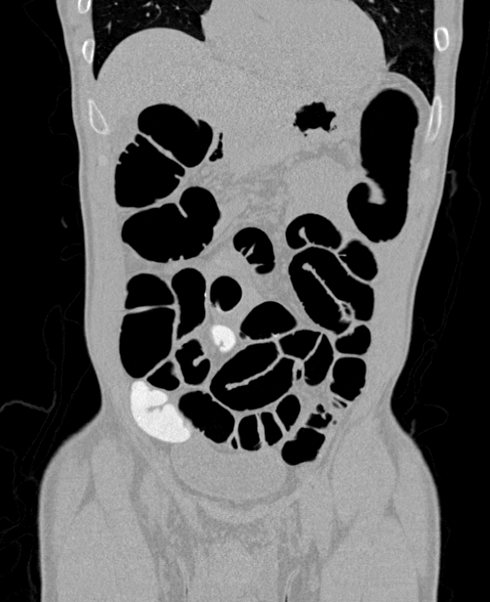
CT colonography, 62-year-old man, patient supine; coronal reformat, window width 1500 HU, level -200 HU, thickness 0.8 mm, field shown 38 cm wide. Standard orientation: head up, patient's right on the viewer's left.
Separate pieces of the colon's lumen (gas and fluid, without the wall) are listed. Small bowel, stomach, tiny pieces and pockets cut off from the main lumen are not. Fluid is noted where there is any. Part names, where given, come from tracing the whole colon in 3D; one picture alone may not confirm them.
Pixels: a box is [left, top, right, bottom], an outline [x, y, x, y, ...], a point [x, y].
The open lumen of the colon shows in 13 places.
Transverse colon, on the patient's right, at outline [137, 135, 179, 165, 183, 174, 173, 174, 178, 182, 166, 196, 155, 198, 144, 206, 123, 206, 116, 199, 116, 168, 122, 163, 119, 160, 121, 155, 129, 153, 126, 147, 131, 143, 136, 146, 140, 144, 136, 141]: 4.0 cm wide. Cecum, on the patient's right, at [120, 307, 174, 377]: 3.9 cm wide. Transverse colon, on the patient's right, at outline [190, 187, 207, 190, 219, 214, 211, 228, 211, 239, 201, 244, 203, 248, 196, 255, 184, 258, 181, 254, 177, 259, 169, 257, 166, 261, 156, 261, 143, 257, 123, 240, 124, 223, 137, 213, 174, 204, 186, 218, 188, 215, 180, 200]: 4.1 cm wide. Cecum, on the patient's right, at [125, 274, 173, 308]: 2.5 cm wide. Transverse colon near the right colic (hepatic) flexure, on the patient's right, at outline [157, 104, 175, 106, 198, 127, 199, 121, 209, 126, 211, 139, 204, 156, 197, 164, 185, 165, 170, 149, 140, 130, 140, 114]: 3.1 cm wide. Sigmoid colon, on the patient's right, at outline [196, 391, 208, 394, 212, 401, 223, 407, 232, 416, 232, 430, 224, 440, 218, 442, 207, 436, 205, 430, 195, 426, 192, 420, 180, 409, 179, 404, 182, 396]: 2.4 cm wide. Sigmoid colon, near the midline, at [239, 415, 258, 449]: 1.4 cm wide. Sigmoid colon, near the midline, at outline [262, 413, 269, 413, 271, 415, 272, 419, 281, 433, 281, 436, 271, 444, 269, 444, 269, 442, 266, 440, 265, 427, 261, 417]: 1.2 cm wide. Sigmoid colon, on the patient's left, at outline [289, 395, 293, 395, 297, 399, 299, 404, 299, 411, 293, 423, 288, 426, 287, 430, 276, 411, 280, 402]: 1.6 cm wide. Sigmoid colon, on the patient's left, at [282, 428, 324, 464]: 1.9 cm wide. Sigmoid colon, on the patient's left, at [308, 414, 330, 427]: 0.9 cm wide. Sigmoid colon near the descending colon, on the patient's left, at [331, 357, 365, 399]: 2.4 cm wide. Left colic (splenic) flexure running into the transverse colon, on the patient's left, at outline [387, 90, 409, 97, 417, 122, 410, 144, 403, 223, 394, 237, 376, 242, 358, 227, 347, 201, 350, 191, 359, 183, 368, 188, 368, 203, 382, 205, 387, 200, 384, 189, 367, 175, 361, 153, 363, 114, 371, 101]: 4.1 cm wide.